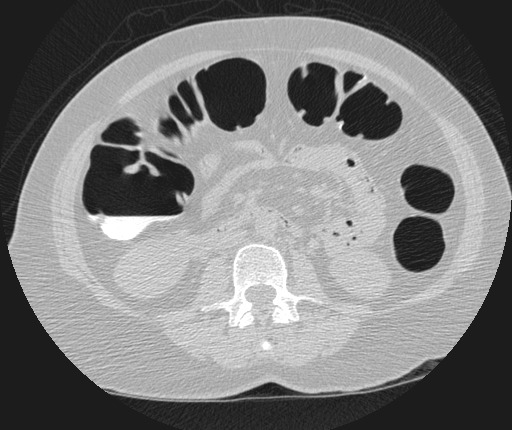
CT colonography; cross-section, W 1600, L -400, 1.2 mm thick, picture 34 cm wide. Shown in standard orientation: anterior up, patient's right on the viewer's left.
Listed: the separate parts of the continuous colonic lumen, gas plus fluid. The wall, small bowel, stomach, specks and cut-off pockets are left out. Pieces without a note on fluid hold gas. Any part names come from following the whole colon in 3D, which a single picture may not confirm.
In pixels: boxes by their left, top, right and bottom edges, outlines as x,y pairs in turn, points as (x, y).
Patient supine: fluid settles along the back wall.
Level: about 5 cm above the top of the iliac crests. 11 separate pieces of colon lumen.
| Part | Side | Place | Width | Content |
| --- | --- | --- | --- | --- |
| right colic (hepatic) flexure running into the ascending colon | on the patient's right | (l=83, t=145, r=193, b=239) | 4.1 cm | fluid fills about 20%, tagged (550 HU), fluid at (l=88, t=212, r=179, b=239) |
| cecum-ascending junction | on the patient's right | (l=102, t=120, r=138, b=144) | 1.6 cm | gas |
| right colic (hepatic) flexure | on the patient's right | (l=161, t=119, r=179, b=135) | 0.9 cm | gas |
| right colic (hepatic) flexure | on the patient's right | (l=169, t=96, r=192, b=125) | 0.8 cm | gas |
| transverse colon running into the right colic (hepatic) flexure | on the patient's right | outline (185,81,191,88,196,103,198,105,198,108,201,113,200,119,194,117,190,107,178,90,178,86) | 0.8 cm | gas |
| transverse colon | near the midline | (l=196, t=58, r=265, b=130) | 4.1 cm | gas |
| transverse colon | on the patient's left | (l=288, t=63, r=335, b=125) | 2.5 cm | gas |
| transverse colon | on the patient's left | (l=336, t=83, r=401, b=138) | 2.9 cm | gas |
| transverse colon | on the patient's left | (l=344, t=72, r=361, b=91) | 0.8 cm | gas |
| descending colon | on the patient's left | (l=394, t=217, r=444, b=271) | 3.2 cm | gas |
| transverse colon near the splenic flexure | on the patient's left | (l=401, t=165, r=453, b=212) | 2.8 cm | gas |